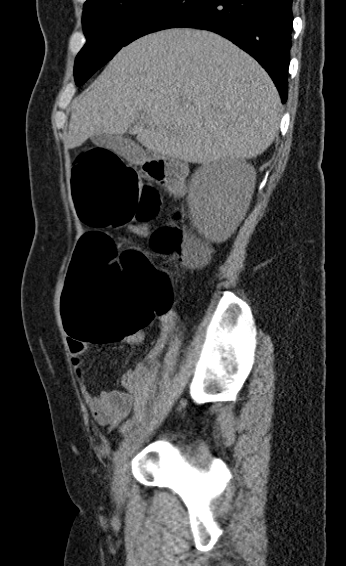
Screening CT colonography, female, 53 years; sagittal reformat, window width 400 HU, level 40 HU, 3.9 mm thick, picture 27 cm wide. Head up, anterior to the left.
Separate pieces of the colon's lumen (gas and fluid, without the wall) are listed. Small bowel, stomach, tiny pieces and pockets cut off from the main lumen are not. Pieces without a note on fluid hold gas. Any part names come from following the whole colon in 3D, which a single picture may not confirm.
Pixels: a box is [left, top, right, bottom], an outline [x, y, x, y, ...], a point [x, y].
Patient supine (face up): fluid settles along the back wall.
The plane lies 7 cm right of the midline. The open lumen of the colon shows in 5 places.
1. Cecum near the ascending colon: [61, 232, 170, 342]; 5.7 cm wide.
2. Transverse colon near the hepatic flexure: [72, 149, 136, 225]; 4.7 cm wide.
3. Hepatic flexure: [138, 188, 158, 218]; 1.4 cm wide.
4. Ascending colon near the hepatic flexure: outline [164, 229, 173, 230, 178, 234, 182, 230, 191, 230, 200, 240, 213, 242, 210, 246, 213, 249, 209, 254, 210, 264, 183, 265, 180, 259, 179, 244, 166, 250, 157, 248, 154, 236]; 2.1 cm wide; 70% of it is fluid, untagged (20 HU), up to 28 mm deep, fluid at [178, 230, 213, 265].
5. Hepatic flexure: [181, 212, 194, 219]; 0.6 cm wide; part gas, part fluid.